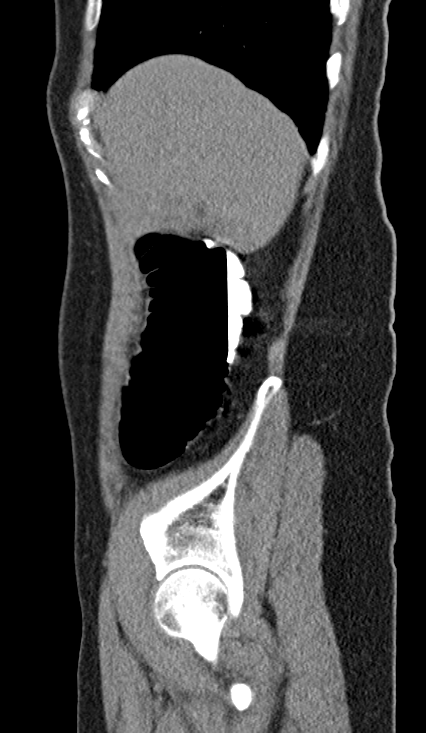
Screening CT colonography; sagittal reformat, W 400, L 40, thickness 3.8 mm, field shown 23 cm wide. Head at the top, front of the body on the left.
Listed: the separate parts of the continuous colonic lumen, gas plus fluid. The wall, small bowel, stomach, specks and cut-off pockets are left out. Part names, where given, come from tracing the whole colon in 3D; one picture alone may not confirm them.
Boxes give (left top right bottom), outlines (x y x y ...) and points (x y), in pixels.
The fluid lies against the posterior wall of the bowel, so the patient is supine.
The plane lies 9 cm right of the midline. Colon lumen: one piece.
| Part | Place | Width | Content |
| --- | --- | --- | --- |
| cecum near the ascending colon | outline (168 238 187 244 209 243 205 248 210 252 221 250 224 255 233 256 242 269 240 278 249 293 248 309 238 315 241 324 237 340 232 359 223 361 227 372 220 377 222 387 213 413 202 421 195 434 179 439 179 453 155 466 141 466 125 453 121 424 127 409 127 392 135 382 133 372 147 350 148 319 161 312 151 309 153 301 161 297 151 293 160 285 150 283 148 278 165 266 155 265 145 271 142 259) | 4.7 cm | fluid fills about 10%, tagged (1140 HU), up to 14 mm deep, fluid at (224 253 249 362) |